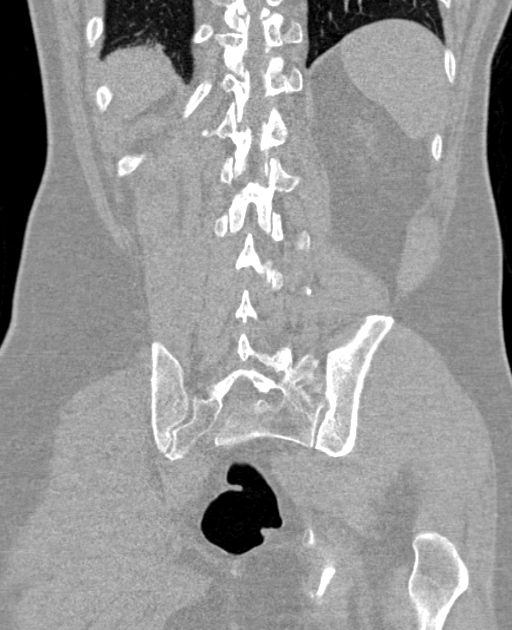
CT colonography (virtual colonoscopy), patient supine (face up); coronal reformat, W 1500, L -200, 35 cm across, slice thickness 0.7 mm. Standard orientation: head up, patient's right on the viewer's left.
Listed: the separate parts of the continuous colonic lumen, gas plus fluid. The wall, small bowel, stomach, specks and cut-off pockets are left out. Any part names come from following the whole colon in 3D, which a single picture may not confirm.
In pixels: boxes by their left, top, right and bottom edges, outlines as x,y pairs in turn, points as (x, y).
One piece of colon lumen.
1. Rectum, near the midline: outline (234,465,247,465,260,475,273,493,281,521,279,526,261,526,262,541,239,553,211,542,202,529,204,514,213,501,223,493,244,490,241,484,228,482,228,472); 3.8 cm wide; filled with gas.